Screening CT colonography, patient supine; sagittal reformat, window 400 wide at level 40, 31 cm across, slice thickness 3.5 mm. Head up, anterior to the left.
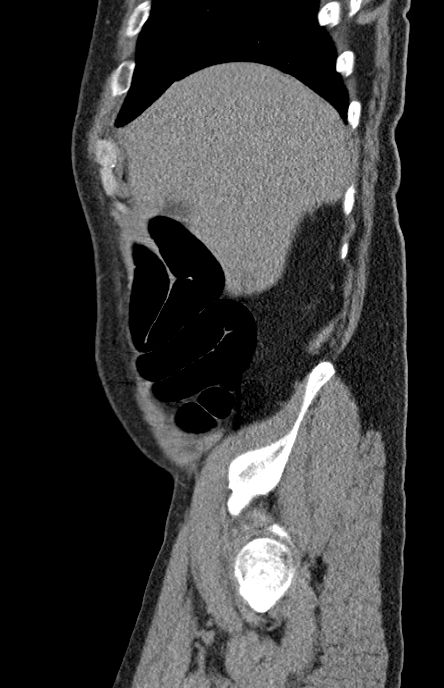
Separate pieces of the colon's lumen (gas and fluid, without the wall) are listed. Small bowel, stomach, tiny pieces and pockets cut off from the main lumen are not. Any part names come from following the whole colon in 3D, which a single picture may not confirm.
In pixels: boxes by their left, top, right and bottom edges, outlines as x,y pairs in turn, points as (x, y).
The plane lies 11 cm right of the midline. 2 separate pieces of colon lumen.
1. Upper cecum or lowest ascending colon: (l=180, t=404, r=212, b=427); 1.5 cm wide; no fluid.
2. Ascending colon near the cecum: (l=200, t=389, r=232, b=416); 1.7 cm wide; gas-filled, no fluid.